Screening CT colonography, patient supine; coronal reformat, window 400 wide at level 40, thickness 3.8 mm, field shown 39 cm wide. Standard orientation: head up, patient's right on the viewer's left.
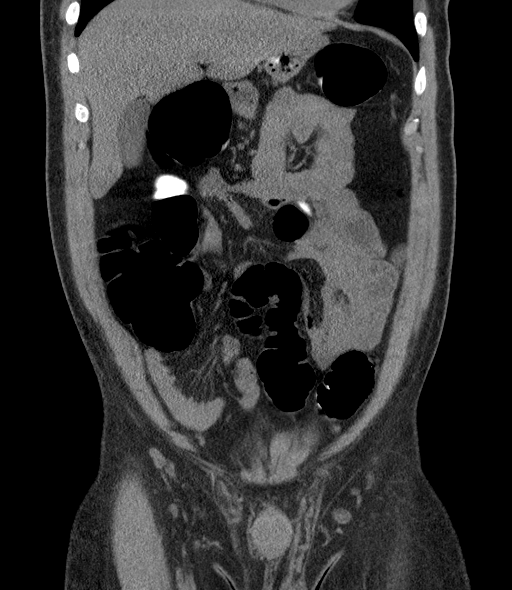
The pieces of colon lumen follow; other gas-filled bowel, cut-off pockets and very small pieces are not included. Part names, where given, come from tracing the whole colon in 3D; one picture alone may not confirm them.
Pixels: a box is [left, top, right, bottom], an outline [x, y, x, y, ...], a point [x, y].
The open lumen of the colon shows in 11 places.
1. Ascending colon near the cecum, on the patient's right: [102, 235, 128, 250]; 0.9 cm wide; gas only.
2. Cecum, on the patient's right: [102, 242, 201, 350]; 5.3 cm wide; no fluid.
3. Right colic (hepatic) flexure, on the patient's right: [150, 82, 230, 163]; 4.4 cm wide; gas-filled, no fluid.
4. Transverse colon, on the patient's right: [153, 196, 196, 254]; 3.1 cm wide; gas only.
5. Transverse colon, on the patient's right: [156, 176, 183, 197]; 1.5 cm wide; filled with fluid, tagged bright, near 810 HU.
6. Sigmoid colon, near the midline: outline [271, 264, 292, 272, 299, 285, 299, 294, 291, 305, 294, 309, 289, 325, 303, 350, 295, 364, 310, 368, 313, 383, 302, 392, 305, 395, 298, 406, 278, 404, 258, 370, 258, 361, 265, 352, 282, 348, 279, 344, 269, 345, 269, 340, 281, 331, 270, 323, 271, 313, 283, 306, 280, 295, 266, 294, 266, 301, 255, 305, 245, 294, 233, 292, 236, 282, 250, 269, 260, 266, 266, 273]; 3.0 cm wide; filled with gas.
7. Sigmoid colon, near the midline: [233, 302, 249, 315]; 0.9 cm wide; no fluid.
8. Sigmoid colon, near the midline: [244, 318, 258, 328]; 0.7 cm wide; no fluid.
9. Transverse colon, on the patient's left: [276, 207, 305, 239]; 2.1 cm wide; gas only.
10. Transverse colon, on the patient's left: [318, 45, 385, 104]; 3.7 cm wide; gas only.
11. Sigmoid colon, on the patient's left: [318, 353, 371, 415]; 2.9 cm wide; gas only.